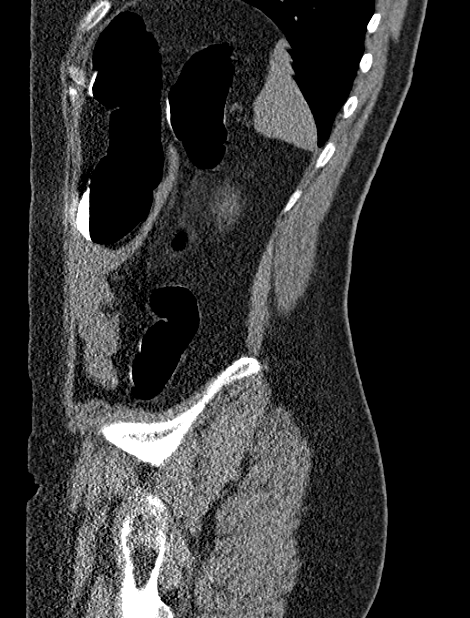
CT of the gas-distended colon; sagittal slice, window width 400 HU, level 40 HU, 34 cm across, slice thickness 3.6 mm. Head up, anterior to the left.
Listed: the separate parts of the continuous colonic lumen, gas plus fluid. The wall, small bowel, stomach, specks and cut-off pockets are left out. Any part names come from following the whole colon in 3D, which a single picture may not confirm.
Positions are pixels; a box gives two corners and an outline is an SVG path.
Patient prone: fluid settles along the front wall.
The plane lies 8 cm left of the midline. Colon lumen: 3 pieces.
| Part | Place | Width | Content |
| --- | --- | --- | --- |
| colon | outline M124 13L135 14L141 20L155 50L152 53L158 94L146 102L158 109L160 172L150 189V202L142 218L118 238L100 242L86 238L78 229L76 217L98 166L113 154L109 151L115 137L114 114L134 109L133 103L99 100L93 90L101 69L94 63L97 44L110 24Z | 4.4 cm | fluid fills about 5%, contrast-tagged, about 820 HU, up to 12 mm deep, fluid at x1=76 y1=188 x2=92 y2=240 |
| colon | outline M176 287L183 288L193 297L196 327L158 390L144 396L136 392L139 389L134 380V364L136 358L143 354V340L151 328L159 322L170 323L166 315L157 312L154 297Z | 2.7 cm | gas only |
| colon | x1=170 y1=48 x2=230 y2=164 | 3.7 cm | gas-filled; some tagged residue lies along the wall |